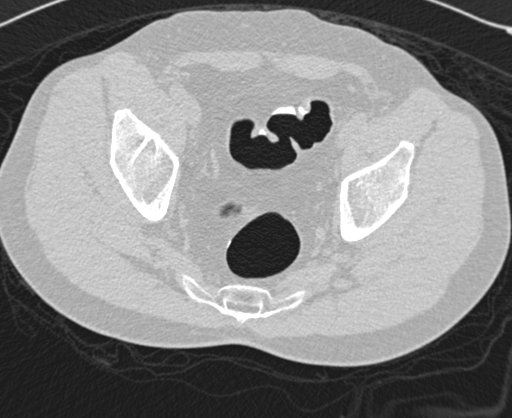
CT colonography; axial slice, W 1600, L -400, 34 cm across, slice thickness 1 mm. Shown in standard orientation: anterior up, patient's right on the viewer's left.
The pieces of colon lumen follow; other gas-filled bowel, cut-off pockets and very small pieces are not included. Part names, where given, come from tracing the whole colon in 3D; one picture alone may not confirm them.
Positions are pixels; a box gives two corners and an outline is an SVG path.
The fluid lies against the front wall of the bowel, so the patient is prone (face down).
Height: about 11 cm below the iliac crests. 2 separate pieces of colon lumen.
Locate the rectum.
Near the midline, x1=227 y1=213 x2=299 y2=277, 3.7 cm wide, filled with gas.
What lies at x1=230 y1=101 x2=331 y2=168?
Sigmoid colon, 2.2 cm wide, 5% of it is fluid, tagged bright, near 740 HU, up to 8 mm deep, fluid at x1=273 y1=107 x2=307 y2=118.